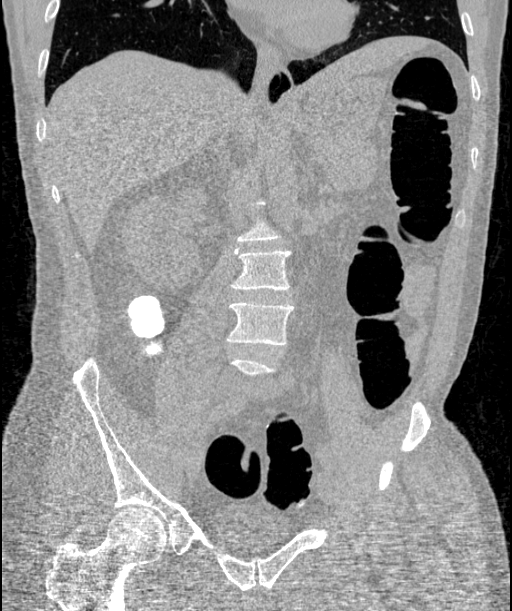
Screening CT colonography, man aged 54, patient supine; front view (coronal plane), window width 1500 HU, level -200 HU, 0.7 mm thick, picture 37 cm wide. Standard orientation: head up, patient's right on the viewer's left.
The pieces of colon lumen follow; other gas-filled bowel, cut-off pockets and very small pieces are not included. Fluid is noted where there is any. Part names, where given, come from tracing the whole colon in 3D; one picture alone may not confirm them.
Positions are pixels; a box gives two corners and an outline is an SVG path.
Colon lumen: 9 pieces.
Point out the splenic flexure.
On the patient's left, x1=393 y1=58 x2=456 y2=113, 3.1 cm wide.
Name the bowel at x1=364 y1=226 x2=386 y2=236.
Descending colon, 0.7 cm wide.
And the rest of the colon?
Ascending colon near the cecum, on the patient's right, x1=128 y1=297 x2=164 y2=335, 2.3 cm wide, filled with fluid, contrast-tagged, about 1680 HU.
Upper cecum or lowest ascending colon, on the patient's right, x1=144 y1=343 x2=161 y2=355, 0.8 cm wide, fluid-filled, almost no gas, tagged bright, near 780 HU.
Sigmoid colon near the rectum, near the midline, x1=206 y1=435 x2=259 y2=498, 2.5 cm wide.
Sigmoid colon, near the midline, x1=264 y1=420 x2=311 y2=509, 2.9 cm wide.
Descending colon, on the patient's left, x1=347 y1=242 x2=403 y2=315, 3.8 cm wide.
Junction of the sigmoid and descending colon, on the patient's left, x1=356 y1=319 x2=410 y2=407, 3.4 cm wide.
Descending colon, on the patient's left, x1=391 y1=106 x2=451 y2=239, 4.2 cm wide.